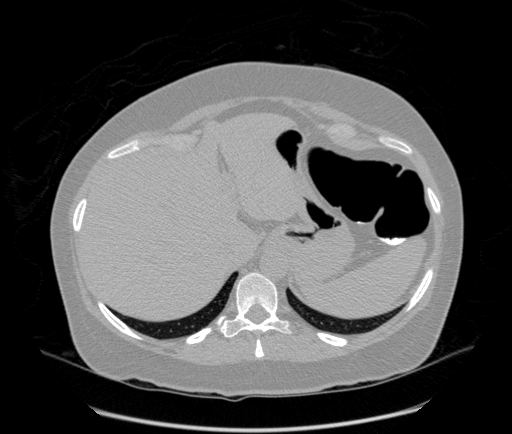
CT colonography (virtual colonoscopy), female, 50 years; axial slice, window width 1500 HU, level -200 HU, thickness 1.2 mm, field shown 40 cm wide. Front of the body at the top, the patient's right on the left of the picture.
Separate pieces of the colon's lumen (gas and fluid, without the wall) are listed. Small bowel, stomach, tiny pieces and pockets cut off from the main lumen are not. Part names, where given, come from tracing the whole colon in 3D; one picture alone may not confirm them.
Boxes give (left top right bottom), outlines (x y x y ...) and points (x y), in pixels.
Position: supine, as the fluid layers on the posterior side.
Height: about 19 cm above the iliac crests. The open lumen of the colon shows in one place.
| Part | Side | Place | Width | Content |
| --- | --- | --- | --- | --- |
| splenic flexure running into the transverse colon | on the patient's left | outline (316 148 353 161 399 165 397 178 404 171 414 172 422 185 428 212 424 229 402 242 389 244 380 239 375 227 384 213 383 205 370 220 348 217 341 205 332 205 325 198 311 176 309 156) | 4.2 cm | a little fluid, contrast-tagged, about 930 HU, up to 6 mm deep, fluid at (380 237 409 244) |